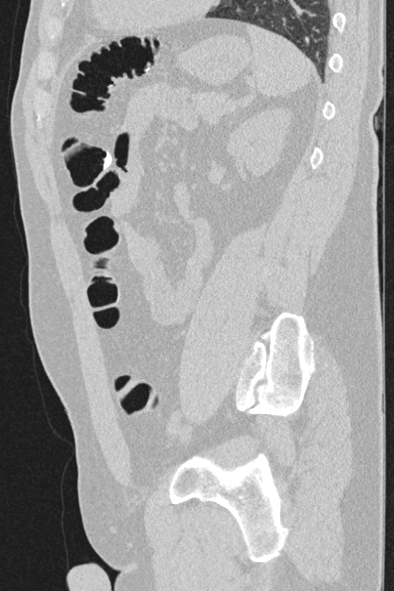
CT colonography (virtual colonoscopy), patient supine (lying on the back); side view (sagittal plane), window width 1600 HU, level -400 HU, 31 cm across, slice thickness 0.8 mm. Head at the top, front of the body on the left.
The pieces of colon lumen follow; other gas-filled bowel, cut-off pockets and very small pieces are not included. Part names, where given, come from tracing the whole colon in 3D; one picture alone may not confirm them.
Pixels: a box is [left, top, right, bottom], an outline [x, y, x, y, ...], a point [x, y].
The plane lies 6 cm left of the midline. Colon lumen: 7 pieces.
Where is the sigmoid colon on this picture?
[84, 216, 117, 253], 2.1 cm wide, filled with gas; [88, 277, 116, 306], 1.9 cm wide, gas only; [94, 307, 118, 328], 1.4 cm wide, gas only; [115, 376, 129, 389], 0.7 cm wide, gas only; outline [139, 384, 146, 384, 149, 387, 146, 402, 141, 408, 128, 413, 121, 404, 122, 400, 132, 389], 1.5 cm wide, no fluid.
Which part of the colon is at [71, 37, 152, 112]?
Left colic (splenic) flexure running into the transverse colon, 2.1 cm wide, gas only.
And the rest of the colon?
Transverse colon, [67, 147, 105, 185], 2.3 cm wide, gas, with bright residue at its wall.